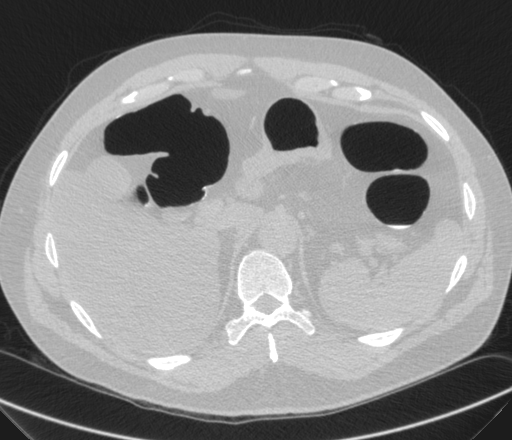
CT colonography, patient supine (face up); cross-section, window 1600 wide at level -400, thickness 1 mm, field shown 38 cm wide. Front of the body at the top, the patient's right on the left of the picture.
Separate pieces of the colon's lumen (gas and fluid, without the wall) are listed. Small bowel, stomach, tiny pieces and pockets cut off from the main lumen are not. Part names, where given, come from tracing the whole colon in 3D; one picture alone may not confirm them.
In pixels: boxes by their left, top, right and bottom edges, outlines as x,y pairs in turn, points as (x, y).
The slice lies about 18 cm above the top of the iliac crests. The open lumen of the colon shows in 4 places.
| Part | Side | Place | Width | Content |
| --- | --- | --- | --- | --- |
| transverse colon near the right colic (hepatic) flexure | on the patient's right | outline (174,95,188,101,191,113,199,109,205,117,219,122,228,153,222,174,200,188,203,192,199,198,183,204,160,205,146,180,149,176,159,177,152,170,153,164,168,157,169,152,112,153,106,149,105,131,115,120) | 4.4 cm | gas-filled, no fluid |
| right colic (hepatic) flexure | on the patient's right | (l=138, t=188, r=146, b=201) | 0.6 cm | gas only |
| transverse colon near the left colic (splenic) flexure | on the patient's left | (l=341, t=123, r=426, b=170) | 3.5 cm | no fluid |
| descending colon near the left colic (splenic) flexure | on the patient's left | (l=367, t=175, r=428, b=228) | 3.8 cm | about 5% fluid, contrast-tagged, about 260 HU, up to 4 mm deep, fluid at (l=386, t=223, r=409, b=228) |